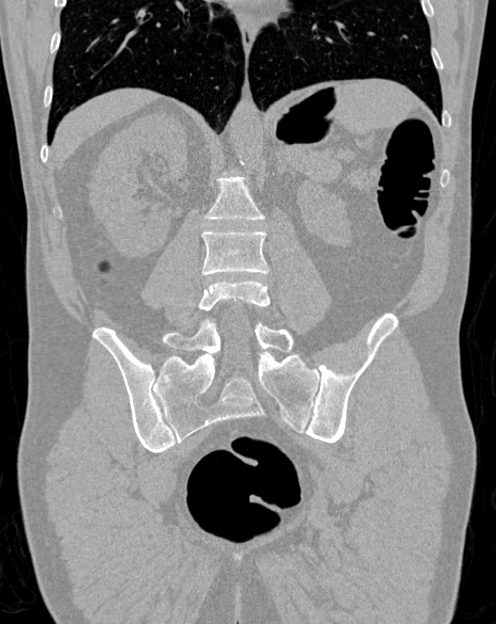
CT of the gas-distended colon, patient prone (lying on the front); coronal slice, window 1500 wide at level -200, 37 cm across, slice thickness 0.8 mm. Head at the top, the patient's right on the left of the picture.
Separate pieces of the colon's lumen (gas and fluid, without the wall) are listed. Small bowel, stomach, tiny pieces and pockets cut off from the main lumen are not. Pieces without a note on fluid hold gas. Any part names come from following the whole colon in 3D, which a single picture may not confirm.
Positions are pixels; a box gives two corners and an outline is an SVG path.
Colon lumen: 2 pieces.
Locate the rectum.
Across the midline, x1=187 y1=437 x2=299 y2=541, 4.7 cm wide.
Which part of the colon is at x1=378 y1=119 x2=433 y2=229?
Descending colon near the left colic (splenic) flexure, 3.4 cm wide.